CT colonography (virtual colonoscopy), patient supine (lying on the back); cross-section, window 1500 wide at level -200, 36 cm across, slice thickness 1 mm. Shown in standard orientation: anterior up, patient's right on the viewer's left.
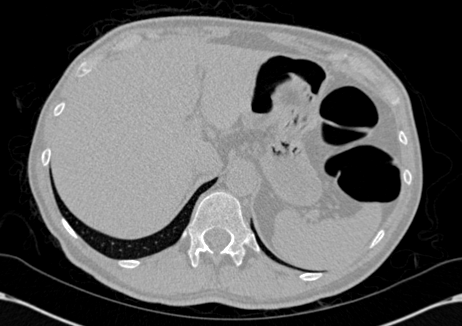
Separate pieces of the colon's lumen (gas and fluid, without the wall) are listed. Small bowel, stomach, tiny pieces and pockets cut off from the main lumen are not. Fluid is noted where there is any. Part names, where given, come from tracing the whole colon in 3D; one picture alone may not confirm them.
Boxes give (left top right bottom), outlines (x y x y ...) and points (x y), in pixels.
The slice lies about 15 cm above the top of the iliac crests. Colon lumen: 3 pieces.
1. Transverse colon near the left colic (splenic) flexure, on the patient's left: (320 87 377 126); 3.1 cm wide.
2. Left colic (splenic) flexure running into the transverse colon, on the patient's left: outline (323 124 339 129 346 129 364 134 358 138 347 142 334 144 325 140 323 136); 1.3 cm wide.
3. Descending colon running into the left colic (splenic) flexure, on the patient's left: (325 146 400 201); 4.0 cm wide.
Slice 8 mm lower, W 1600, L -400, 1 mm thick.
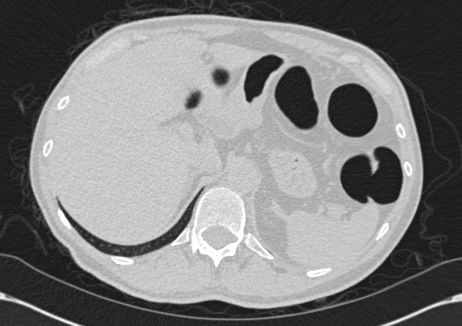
4 separate pieces of colon lumen.
1. Right colic (hepatic) flexure, near the midline: (215 71 226 83); 0.7 cm wide.
2. Transverse colon, on the patient's left: (275 67 317 128); 2.8 cm wide.
3. Transverse colon near the left colic (splenic) flexure, on the patient's left: (328 84 376 136); 3.6 cm wide.
4. Descending colon running into the left colic (splenic) flexure, on the patient's left: (341 147 401 203); 2.5 cm wide.
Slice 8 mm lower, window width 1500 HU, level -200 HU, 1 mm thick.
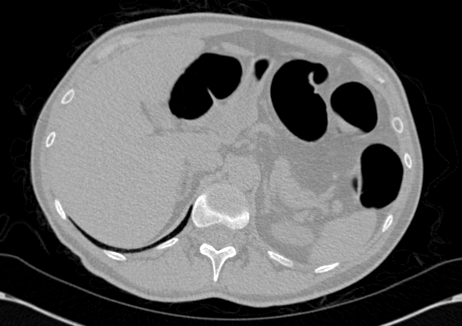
Colon lumen: 4 pieces.
1. Right colic (hepatic) flexure, near the midline: outline (206 53 237 60 241 69 239 81 222 98 216 97 207 87 212 102 206 111 193 118 179 117 172 112 169 104 173 88 186 69); 3.0 cm wide.
2. Transverse colon, on the patient's left: (271 60 327 140); 3.4 cm wide.
3. Transverse colon near the left colic (splenic) flexure, on the patient's left: (331 82 376 131); 3.0 cm wide.
4. Descending colon near the left colic (splenic) flexure, on the patient's left: (360 144 402 207); 3.1 cm wide.